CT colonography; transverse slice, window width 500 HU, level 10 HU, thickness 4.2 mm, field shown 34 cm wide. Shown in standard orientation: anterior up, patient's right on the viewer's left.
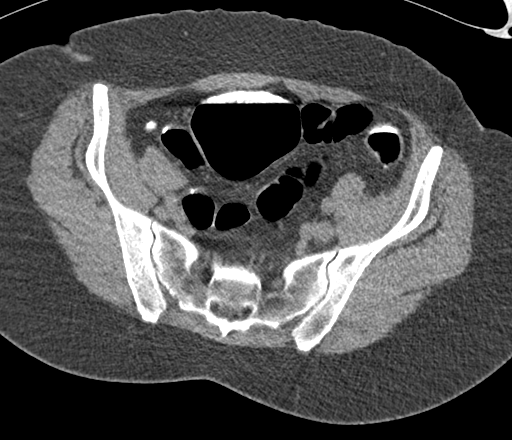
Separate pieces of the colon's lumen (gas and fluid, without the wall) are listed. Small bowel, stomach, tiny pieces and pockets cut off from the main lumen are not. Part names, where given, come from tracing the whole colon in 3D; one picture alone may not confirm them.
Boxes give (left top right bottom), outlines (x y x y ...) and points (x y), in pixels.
Position: prone (face down), as the fluid layers on the front side.
The slice lies about 6 cm below the iliac crests. 2 separate pieces of colon lumen.
Cecum, near the midline, at (192 92 299 177): 5.4 cm wide, about 15% fluid, tagged bright, near 630 HU, up to 10 mm deep, fluid at (200 92 288 106). Sigmoid-descending junction, on the patient's left, at (370 126 397 161): 1.6 cm wide, about 25% fluid, contrast-tagged, about 430 HU, up to 7 mm deep, fluid at (371 126 397 135).